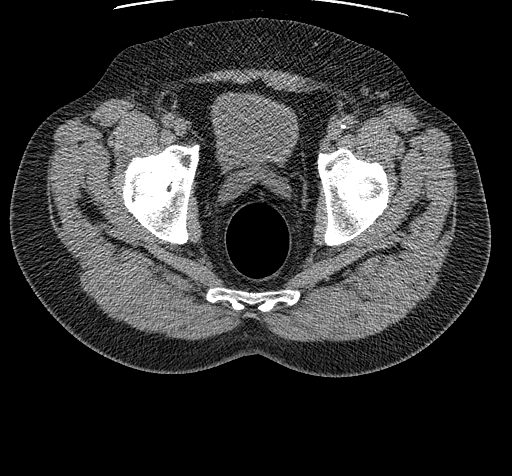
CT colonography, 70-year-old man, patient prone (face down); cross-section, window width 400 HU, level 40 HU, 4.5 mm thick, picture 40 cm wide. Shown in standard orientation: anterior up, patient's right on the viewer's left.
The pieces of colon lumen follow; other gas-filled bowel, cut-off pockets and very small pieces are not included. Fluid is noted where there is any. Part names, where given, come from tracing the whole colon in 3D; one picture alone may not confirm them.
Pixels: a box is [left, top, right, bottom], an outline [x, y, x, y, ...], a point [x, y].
Level: about 12 cm below the iliac crests. One piece of colon lumen.
| Part | Side | Place | Width |
| --- | --- | --- | --- |
| rectum | near the midline | [227, 205, 287, 276] | 4.7 cm |